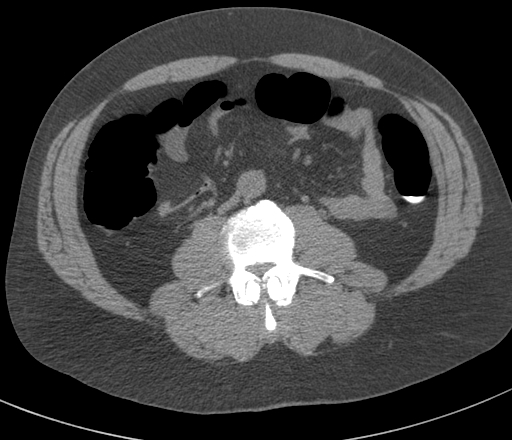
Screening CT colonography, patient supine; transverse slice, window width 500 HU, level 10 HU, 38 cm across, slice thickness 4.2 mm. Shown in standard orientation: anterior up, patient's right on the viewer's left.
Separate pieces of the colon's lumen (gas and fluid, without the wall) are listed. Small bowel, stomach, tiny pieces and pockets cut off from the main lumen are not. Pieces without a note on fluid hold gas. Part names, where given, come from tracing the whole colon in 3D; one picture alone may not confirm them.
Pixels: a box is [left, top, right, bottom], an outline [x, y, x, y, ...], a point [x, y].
Level: about 4 cm above the iliac crests. 5 separate pieces of colon lumen.
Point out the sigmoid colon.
Near the midline, [257, 74, 328, 121], 3.5 cm wide.
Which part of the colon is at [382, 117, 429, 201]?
Descending colon, 2.9 cm wide, about 5% fluid, tagged bright, near 530 HU, up to 7 mm deep, fluid at [402, 193, 422, 201].
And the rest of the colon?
Ascending colon, on the patient's right, [85, 122, 154, 226], 4.1 cm wide.
Cecum-ascending junction, on the patient's right, [124, 118, 148, 134], 0.8 cm wide.
Transverse colon, on the patient's right, outline [169, 102, 176, 102, 179, 106, 180, 111, 176, 119, 172, 123, 164, 128, 159, 129, 151, 120, 152, 116, 163, 105], 1.4 cm wide.
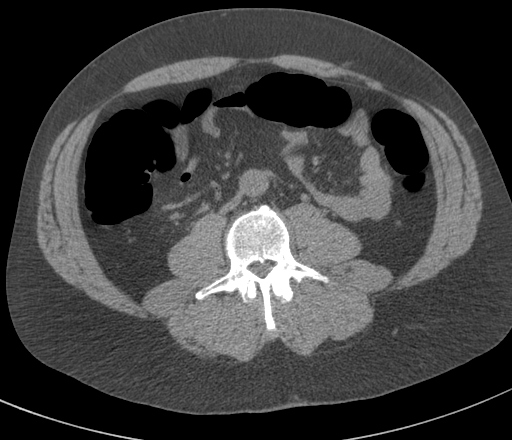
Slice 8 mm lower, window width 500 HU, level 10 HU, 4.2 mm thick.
Colon lumen: 4 pieces.
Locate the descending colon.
On the patient's left, [373, 111, 426, 172], 2.7 cm wide.
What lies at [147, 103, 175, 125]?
Cecum near the ascending colon, 1.4 cm wide.
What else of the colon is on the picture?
Ascending colon near the cecum, on the patient's right, [86, 111, 171, 222], 4.2 cm wide.
Sigmoid colon, on the patient's left, [248, 74, 349, 125], 3.6 cm wide.
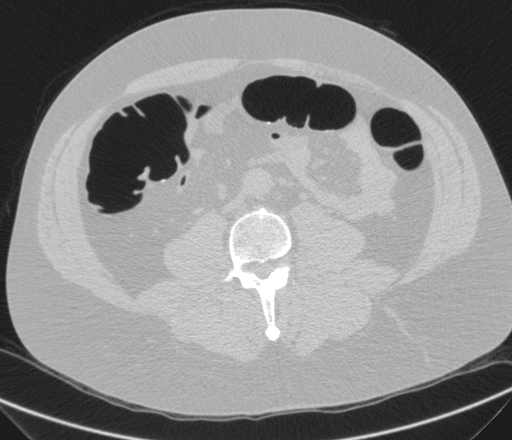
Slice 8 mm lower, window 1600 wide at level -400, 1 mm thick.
Colon lumen: 4 pieces.
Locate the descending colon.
On the patient's left, [371, 108, 419, 145], 2.7 cm wide; on the patient's left, [395, 146, 422, 168], 1.5 cm wide.
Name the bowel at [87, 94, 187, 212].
Stretch from the ascending colon to the cecum, 4.2 cm wide.
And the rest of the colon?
Sigmoid colon, on the patient's left, [243, 76, 354, 129], 3.2 cm wide.